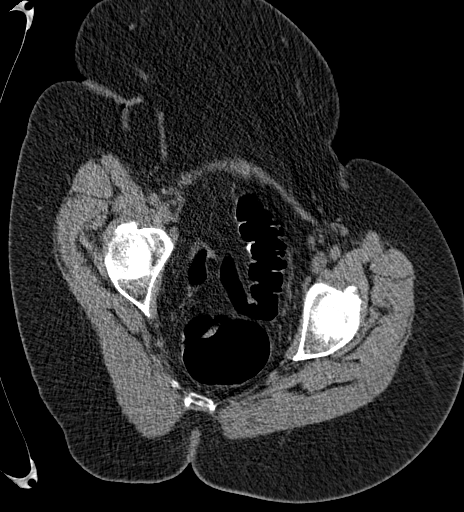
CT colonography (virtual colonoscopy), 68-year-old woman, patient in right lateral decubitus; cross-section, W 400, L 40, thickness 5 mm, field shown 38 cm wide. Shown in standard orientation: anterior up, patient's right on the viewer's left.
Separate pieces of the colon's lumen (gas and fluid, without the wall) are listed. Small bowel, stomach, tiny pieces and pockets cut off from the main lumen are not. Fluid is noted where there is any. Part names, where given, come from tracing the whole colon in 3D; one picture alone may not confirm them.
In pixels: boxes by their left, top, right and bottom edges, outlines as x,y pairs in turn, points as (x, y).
Level: about 12 cm below the iliac crests. The open lumen of the colon shows in 4 places.
Rectum near the sigmoid colon, near the midline, at (l=184, t=324, r=268, b=382): 3.3 cm wide. Rectosigmoid region at (l=188, t=320, r=205, b=338): 0.8 cm wide. Sigmoid colon, on the patient's right, at (l=194, t=259, r=203, b=278): 0.8 cm wide. Sigmoid colon, near the midline, at outline (245,200,255,203,265,214,271,222,268,227,274,230,275,238,283,245,273,252,276,258,284,262,284,266,272,267,267,271,279,273,281,277,279,290,270,291,276,297,276,312,268,318,253,315,237,305,225,274,229,262,232,276,240,287,246,305,259,305,252,290,253,286,260,284,258,279,252,277,252,266,259,260,254,257,251,248,257,240,248,240,242,236,240,226,248,220,238,217,238,209): 1.8 cm wide.